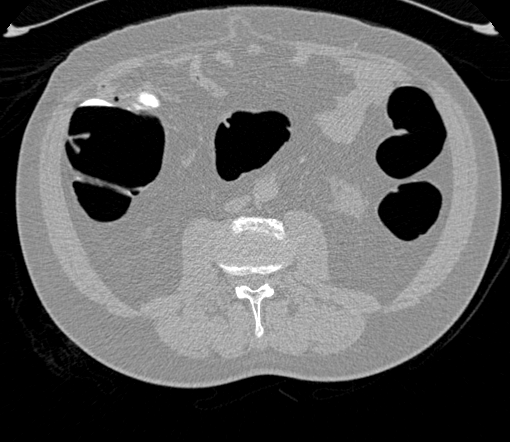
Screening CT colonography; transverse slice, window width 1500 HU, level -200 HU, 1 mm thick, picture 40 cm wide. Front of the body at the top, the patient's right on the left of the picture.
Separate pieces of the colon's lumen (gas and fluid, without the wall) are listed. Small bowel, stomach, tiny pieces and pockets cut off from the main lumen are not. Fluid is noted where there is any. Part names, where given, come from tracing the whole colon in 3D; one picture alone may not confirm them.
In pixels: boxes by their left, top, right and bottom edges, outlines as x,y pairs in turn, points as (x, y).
Position: prone, as the fluid layers on the front side.
Height: about 4 cm above the top of the iliac crests. Colon lumen: 5 pieces.
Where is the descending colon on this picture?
On the patient's left, (l=378, t=182, r=441, b=240), 3.7 cm wide.
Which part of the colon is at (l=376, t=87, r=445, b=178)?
Sigmoid colon near the descending colon, 3.3 cm wide.
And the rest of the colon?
Cecum near the ascending colon, on the patient's right, (l=66, t=100, r=164, b=187), 5.6 cm wide, under 5% fluid, tagged (920 HU), up to 6 mm deep, fluid at (l=80, t=100, r=115, b=107).
Ascending colon near the cecum, on the patient's right, (l=73, t=182, r=130, b=220), 2.6 cm wide.
Sigmoid colon, near the midline, (l=215, t=111, r=289, b=180), 4.0 cm wide.